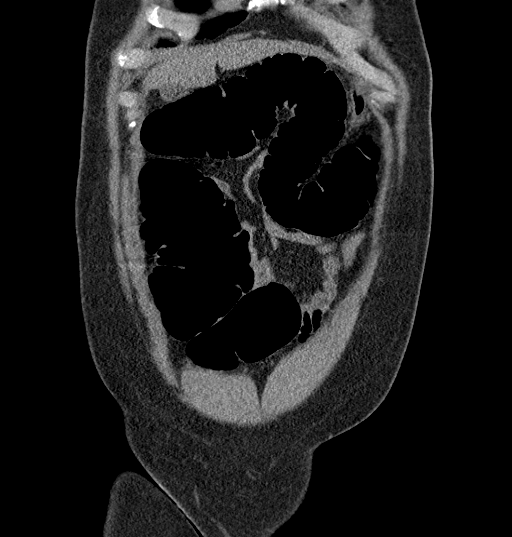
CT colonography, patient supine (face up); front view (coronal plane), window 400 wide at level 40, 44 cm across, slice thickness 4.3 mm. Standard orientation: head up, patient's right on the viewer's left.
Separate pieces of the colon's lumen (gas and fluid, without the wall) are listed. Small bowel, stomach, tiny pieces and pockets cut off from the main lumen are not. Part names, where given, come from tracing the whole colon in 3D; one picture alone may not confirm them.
Pixels: a box is [left, top, right, bottom], an outline [x, y, x, y, ...], a point [x, y].
4 separate pieces of colon lumen.
1. Stretch from the ascending colon to the cecum, on the patient's right: [141, 160, 251, 339]; 5.9 cm wide; gas-filled, no fluid.
2. Transverse colon near the right colic (hepatic) flexure, across the midline: outline [279, 55, 295, 55, 301, 63, 319, 60, 321, 73, 333, 74, 344, 93, 344, 116, 335, 119, 343, 126, 341, 135, 295, 183, 296, 201, 313, 182, 326, 192, 318, 178, 326, 165, 336, 165, 343, 148, 356, 149, 373, 165, 373, 191, 371, 200, 364, 198, 363, 215, 336, 234, 281, 223, 267, 210, 271, 204, 259, 188, 266, 158, 274, 156, 271, 143, 298, 116, 298, 100, 274, 105, 275, 124, 261, 138, 251, 127, 254, 144, 244, 153, 232, 155, 228, 148, 223, 157, 207, 149, 200, 155, 156, 153, 142, 140, 151, 114, 206, 88, 217, 87, 226, 100, 225, 84, 239, 77, 248, 82, 254, 65]; 4.9 cm wide; filled with gas.
3. Sigmoid colon, across the midline: outline [271, 283, 286, 289, 298, 308, 299, 325, 289, 340, 251, 361, 232, 347, 235, 364, 230, 367, 204, 363, 190, 353, 189, 344, 195, 338, 221, 322, 246, 295, 267, 289]; 5.2 cm wide; gas-filled, no fluid.
4. Transverse colon, on the patient's left: [361, 141, 375, 156]; 0.8 cm wide; gas-filled, no fluid.